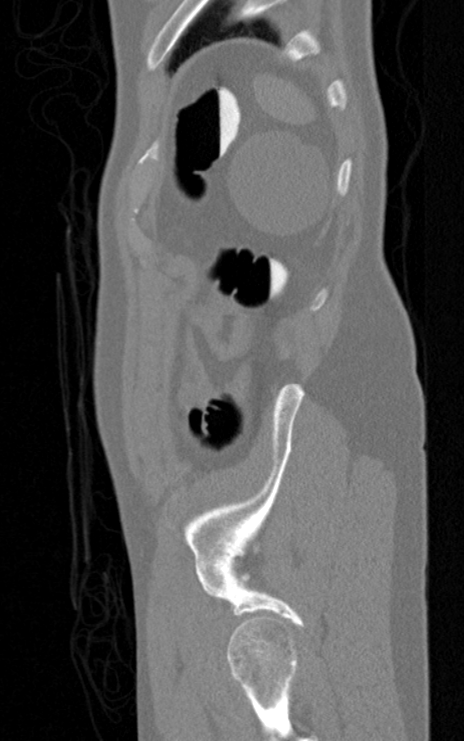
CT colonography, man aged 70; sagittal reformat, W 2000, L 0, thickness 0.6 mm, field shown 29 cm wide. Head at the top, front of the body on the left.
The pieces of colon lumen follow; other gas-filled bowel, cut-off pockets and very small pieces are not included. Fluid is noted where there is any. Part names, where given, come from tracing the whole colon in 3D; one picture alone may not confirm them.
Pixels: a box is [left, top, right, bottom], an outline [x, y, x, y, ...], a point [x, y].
Position: supine, as the fluid layers on the back side.
The plane lies 12 cm left of the midline. Colon lumen: 4 pieces.
1. Loop of colon: outline [211, 90, 227, 91, 234, 96, 240, 121, 235, 139, 223, 154, 206, 169, 192, 171, 202, 180, 203, 190, 199, 195, 190, 195, 177, 175, 178, 116, 182, 109]; 3.5 cm wide; fluid fills about 25%, contrast-tagged, about 800 HU, up to 15 mm deep, fluid at [217, 91, 240, 156].
2. Loop of colon: [189, 410, 201, 433]; 0.7 cm wide.
3. Loop of colon: [205, 401, 239, 447]; 1.9 cm wide.
4. Loop of colon: [214, 250, 285, 305]; 2.4 cm wide; fluid fills about 15%, tagged (790 HU), up to 11 mm deep, fluid at [268, 259, 285, 296].